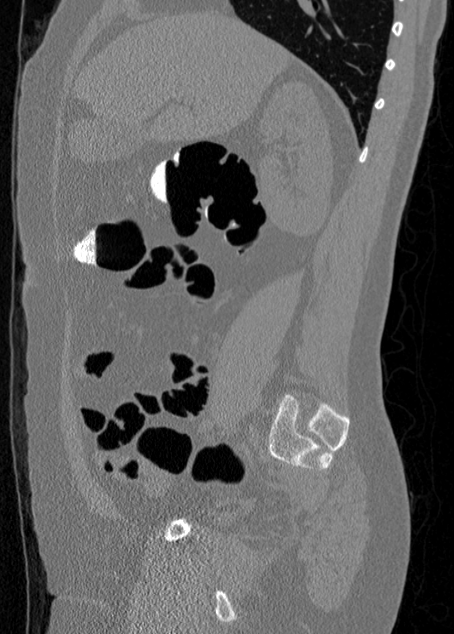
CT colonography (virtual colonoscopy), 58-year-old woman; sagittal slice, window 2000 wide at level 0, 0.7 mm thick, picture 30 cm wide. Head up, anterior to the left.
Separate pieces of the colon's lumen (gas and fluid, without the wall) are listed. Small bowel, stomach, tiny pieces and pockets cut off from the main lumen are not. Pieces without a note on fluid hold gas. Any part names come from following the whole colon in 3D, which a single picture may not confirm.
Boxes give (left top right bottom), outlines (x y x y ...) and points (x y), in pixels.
Patient prone (face down): fluid settles along the anterior wall.
The plane lies 4 cm right of the midline. The open lumen of the colon shows in 4 places.
Colonic loop at (74 221 145 269): 3.0 cm wide, fluid fills about 25%, tagged bright, near 970 HU, up to 17 mm deep, fluid at (74 228 98 264). Colonic loop at (138 428 191 473): 2.5 cm wide. Colonic loop at outline (200 142 221 145 225 153 218 160 220 165 233 154 238 164 244 161 253 176 256 194 251 201 254 205 259 202 265 217 255 237 246 243 232 244 224 239 229 230 241 226 234 218 224 228 209 220 209 206 214 203 211 194 198 199 200 206 195 210 199 220 194 222 197 226 192 233 183 235 172 220 170 202 157 198 152 191 151 177 160 162 171 161 178 167 182 148): 2.9 cm wide, fluid fills about 5%, contrast-tagged, about 1090 HU, up to 13 mm deep, fluid at (150 160 168 201). Colonic loop at (192 445 243 481): 2.0 cm wide.